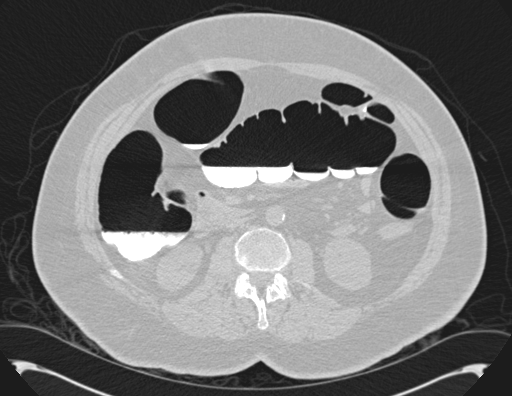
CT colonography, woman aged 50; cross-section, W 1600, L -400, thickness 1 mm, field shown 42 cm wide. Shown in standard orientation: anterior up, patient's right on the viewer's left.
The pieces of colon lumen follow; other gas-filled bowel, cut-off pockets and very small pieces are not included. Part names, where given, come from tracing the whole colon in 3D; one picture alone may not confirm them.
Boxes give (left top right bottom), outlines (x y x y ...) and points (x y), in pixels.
The fluid lies against the posterior wall of the bowel, so the patient is supine.
The slice lies about 7 cm above the top of the iliac crests. The open lumen of the colon shows in 7 places.
Ascending colon near the hepatic flexure, on the patient's right, at outline (135 131 150 134 161 151 160 172 150 196 158 193 166 212 171 204 188 212 191 220 187 234 175 245 130 260 102 235 99 188 109 154): 5.0 cm wide, fluid fills about 20%, tagged (830 HU), up to 26 mm deep, fluid at (102 229 187 260). Transverse colon, on the patient's right, at (154 71 242 143): 5.2 cm wide, gas, with bright residue at its wall. Hepatic flexure, on the patient's right, at (168 192 183 202): 0.6 cm wide, filled with gas. Transverse colon, across the midline, at (200 101 395 187): 5.3 cm wide, fluid fills about 20%, contrast-tagged, about 780 HU, fluid at (203 163 375 187). Transverse colon, on the patient's left, at outline (335 83 346 84 357 88 363 93 362 96 364 98 368 96 370 96 371 98 354 106 347 103 337 104 332 102 322 96 322 91 326 86): 1.7 cm wide, no fluid. Transverse colon, on the patient's left, at outline (375 105 382 105 386 107 393 115 392 121 387 122 380 119 371 114 367 110 368 107): 1.1 cm wide, filled with gas. Descending colon, on the patient's left, at (381 154 429 217): 4.0 cm wide, no fluid.
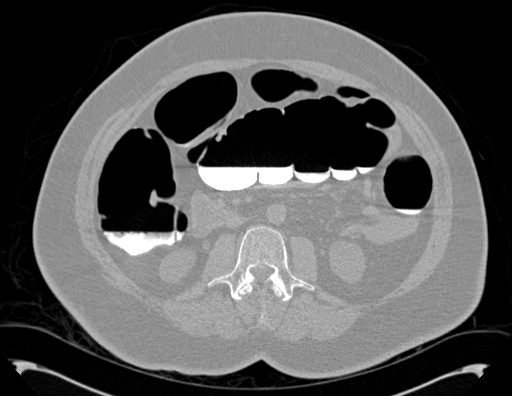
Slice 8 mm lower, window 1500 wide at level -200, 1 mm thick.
Colon lumen: 6 pieces.
Ascending colon near the hepatic flexure, on the patient's right, at (98 129 186 255): 4.7 cm wide, about 15% fluid, tagged bright, near 670 HU, up to 23 mm deep, fluid at (104 228 184 255). Transverse colon, on the patient's right, at (155 72 236 142): 4.2 cm wide, no fluid. Transverse colon, across the midline, at (188 96 394 190): 6.4 cm wide, 20% of it is fluid, tagged bright, near 910 HU, up to 22 mm deep, fluid at (199 164 371 190). Sigmoid colon, near the midline, at outline (265 70 292 72 302 79 311 80 316 87 313 90 295 89 281 99 273 101 266 100 252 85 253 77): 2.6 cm wide, filled with gas. Transverse colon, on the patient's left, at (338 87 368 97): 0.8 cm wide, filled with gas. Descending colon, on the patient's left, at (384 156 431 208): 3.9 cm wide, gas, with bright residue at its wall.
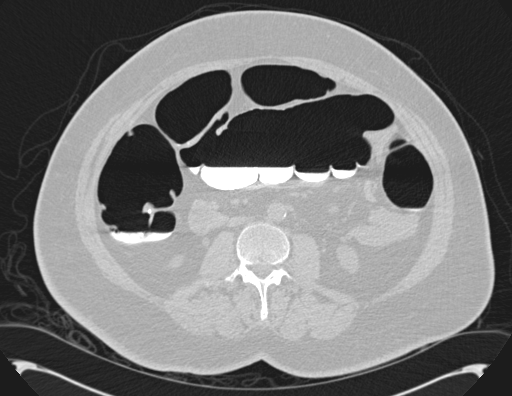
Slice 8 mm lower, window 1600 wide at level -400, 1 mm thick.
Colon lumen: 5 pieces.
Ascending colon near the hepatic flexure, on the patient's right, at (98 125 182 243): 5.6 cm wide, 10% of it is fluid, tagged bright, near 580 HU, up to 11 mm deep, fluid at (112 230 171 243). Transverse colon, on the patient's right, at outline (221 70 230 78 231 91 227 101 189 139 180 143 171 138 156 119 160 101 186 81): 4.0 cm wide, gas only. Transverse colon, across the midline, at (180 95 393 189): 6.2 cm wide, about 20% fluid, tagged bright, near 1020 HU, up to 22 mm deep, fluid at (190 163 353 189). Sigmoid colon, near the midline, at (242 65 334 105): 3.3 cm wide, gas-filled, no fluid. Descending colon, on the patient's left, at (383 145 432 206): 4.0 cm wide, gas-filled, no fluid.